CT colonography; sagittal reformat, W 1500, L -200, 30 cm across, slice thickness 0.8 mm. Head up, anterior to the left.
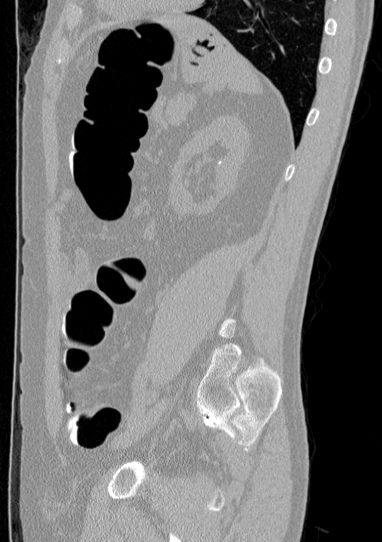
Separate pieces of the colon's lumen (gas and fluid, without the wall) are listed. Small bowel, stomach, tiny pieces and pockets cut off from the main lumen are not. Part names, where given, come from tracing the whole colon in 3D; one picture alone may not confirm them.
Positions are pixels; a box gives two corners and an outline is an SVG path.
The fluid lies against the front wall of the bowel, so the patient is prone (face down).
The plane lies 5 cm left of the midline. Colon lumen: 6 pieces.
| Part | Place | Width | Content |
| --- | --- | --- | --- |
| colon | x1=62 y1=291 x2=112 y2=344 | 2.8 cm | 5% of it is fluid, tagged bright, near 370 HU, up to 5 mm deep, fluid at x1=62 y1=320 x2=68 y2=338 |
| colon | x1=63 y1=348 x2=88 y2=370 | 1.6 cm | almost all gas |
| colon | outline M147 24H157L169 33L172 50L170 58L161 65L150 59L145 62L159 70L162 77L154 88L156 97L150 107L137 110L145 116L147 128L138 138V148L129 153L133 162L127 172L128 202L120 216L101 218L92 210L71 173V136L81 120L90 125L95 122L84 116L88 110L84 101L94 71L105 69L99 63L101 44L119 29L131 30L140 39L136 28Z | 4.7 cm | under 5% fluid, tagged (460 HU), fluid at x1=69 y1=144 x2=77 y2=173 |
| colon | x1=69 y1=408 x2=120 y2=447 | 2.2 cm | 15% of it is fluid, contrast-tagged, about 620 HU, up to 9 mm deep, fluid at x1=69 y1=415 x2=79 y2=444 |
| colon | outline M102 266L114 269L120 275L128 288L134 291V294L131 298L123 302H116L100 289L97 283V275L98 270Z | 1.8 cm | gas only |
| colon | outline M126 258L137 259L141 262L145 272L141 279L139 280L136 277L128 274L114 263L116 261Z | 1.4 cm | gas only |